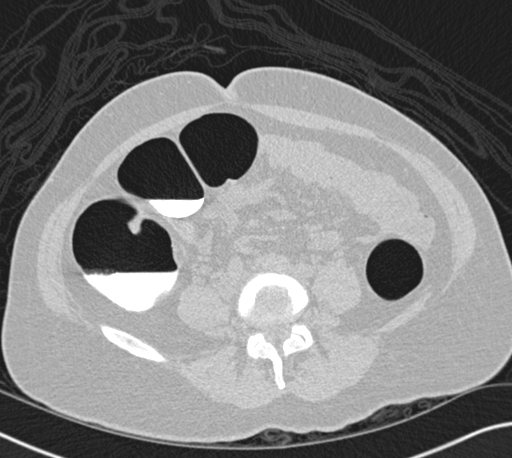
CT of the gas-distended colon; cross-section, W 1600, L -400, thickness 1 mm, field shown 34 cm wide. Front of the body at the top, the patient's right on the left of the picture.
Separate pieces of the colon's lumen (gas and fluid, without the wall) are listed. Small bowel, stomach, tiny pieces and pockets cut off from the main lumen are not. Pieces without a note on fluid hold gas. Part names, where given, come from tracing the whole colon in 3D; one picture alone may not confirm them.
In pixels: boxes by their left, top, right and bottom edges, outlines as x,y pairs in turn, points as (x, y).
Position: supine, as the fluid layers on the posterior side.
The slice lies at the top of the iliac crests. The open lumen of the colon shows in 4 places.
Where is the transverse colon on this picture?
On the patient's right, (l=118, t=138, r=203, b=216), 3.9 cm wide, about 15% fluid, tagged (1550 HU), up to 13 mm deep, fluid at (l=150, t=198, r=203, b=216); on the patient's right, (l=180, t=114, r=257, b=185), 4.3 cm wide.
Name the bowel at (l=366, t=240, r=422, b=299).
Junction of the sigmoid and descending colon, 3.6 cm wide.
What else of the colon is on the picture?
Ascending colon near the cecum, on the patient's right, (l=73, t=200, r=177, b=311), 4.9 cm wide, 35% of it is fluid, contrast-tagged, about 630 HU, up to 29 mm deep, fluid at (l=84, t=269, r=177, b=311).
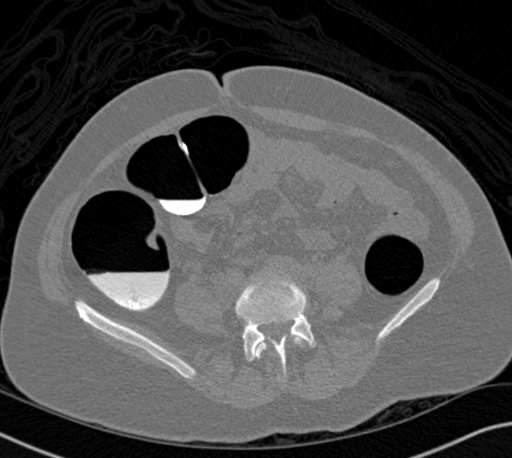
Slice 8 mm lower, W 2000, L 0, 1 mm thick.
4 separate pieces of colon lumen.
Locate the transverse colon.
On the patient's right, outline (169,135,175,137,194,172,202,195,198,199,205,197,202,206,188,214,165,209,159,197,135,185,127,175,129,161,142,145), 3.6 cm wide, fluid fills about 15%, tagged bright, near 1560 HU, up to 12 mm deep, fluid at (l=160, t=197, r=205, b=214); on the patient's right, (l=180, t=116, r=247, b=193), 3.9 cm wide.
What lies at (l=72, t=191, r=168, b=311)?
Ascending colon near the cecum, 4.8 cm wide, fluid fills about 30%, contrast-tagged, about 630 HU, up to 29 mm deep, fluid at (l=86, t=269, r=168, b=311).
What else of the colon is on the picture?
Junction of the sigmoid and descending colon, on the patient's left, (l=365, t=236, r=422, b=294), 3.7 cm wide.
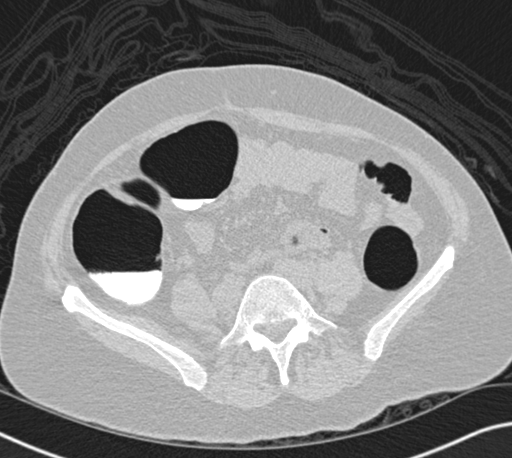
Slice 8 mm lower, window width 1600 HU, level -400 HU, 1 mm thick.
The open lumen of the colon shows in 4 places.
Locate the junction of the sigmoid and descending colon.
On the patient's left, (l=364, t=226, r=416, b=289), 3.5 cm wide.
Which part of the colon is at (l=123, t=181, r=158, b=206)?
Cecum near the ascending colon, 1.2 cm wide.
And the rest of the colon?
Ascending colon near the cecum, on the patient's right, (l=73, t=190, r=161, b=304), 5.3 cm wide, 25% of it is fluid, tagged bright, near 620 HU, up to 24 mm deep, fluid at (l=88, t=269, r=160, b=304).
Transverse colon, on the patient's right, (l=141, t=121, r=237, b=209), 4.9 cm wide, fluid fills about 5%, contrast-tagged, about 950 HU, up to 9 mm deep, fluid at (l=172, t=197, r=214, b=209).